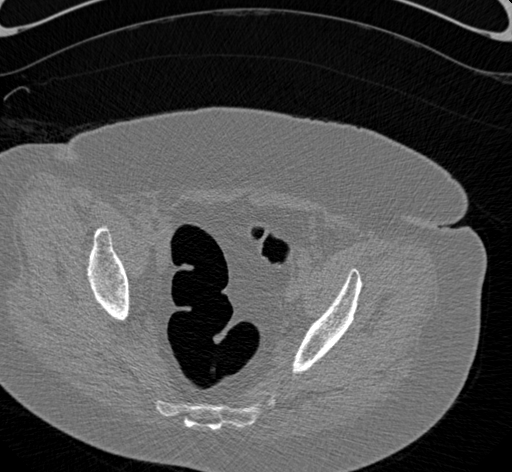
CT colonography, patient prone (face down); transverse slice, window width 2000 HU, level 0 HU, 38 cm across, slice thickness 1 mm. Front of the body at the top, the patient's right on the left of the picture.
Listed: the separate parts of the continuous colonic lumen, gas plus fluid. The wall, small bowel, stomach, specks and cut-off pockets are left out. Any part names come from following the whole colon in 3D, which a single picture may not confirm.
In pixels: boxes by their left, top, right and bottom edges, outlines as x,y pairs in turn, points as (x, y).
The slice lies about 10 cm below the iliac crests. Colon lumen: 2 pieces.
1. Colon, on the patient's right: outline (184,225,197,227,210,236,225,261,227,282,220,293,226,296,232,312,211,337,213,343,218,345,242,322,253,325,258,333,257,346,245,363,208,387,196,384,184,373,168,335,172,315,192,310,191,305,177,305,172,295,175,274,195,268,190,263,178,265,173,261,172,238); 3.2 cm wide; gas-filled, no fluid.
2. Colon, near the midline: (l=263, t=235, r=287, b=261); 1.5 cm wide; gas-filled, no fluid.
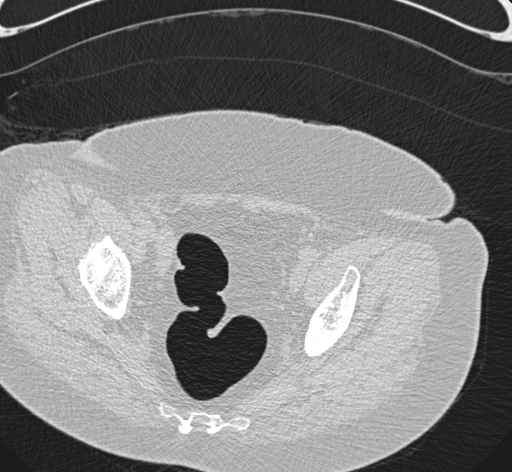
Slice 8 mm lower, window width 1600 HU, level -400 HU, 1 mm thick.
One piece of colon lumen.
1. Colon, on the patient's right: outline (187,234,209,239,227,262,226,284,215,292,224,311,205,330,206,335,214,338,233,318,245,316,255,320,266,336,255,365,217,396,206,399,194,398,181,385,167,349,168,331,178,315,200,309,181,300,175,282,176,272,186,267,177,248); 4.3 cm wide; filled with gas.
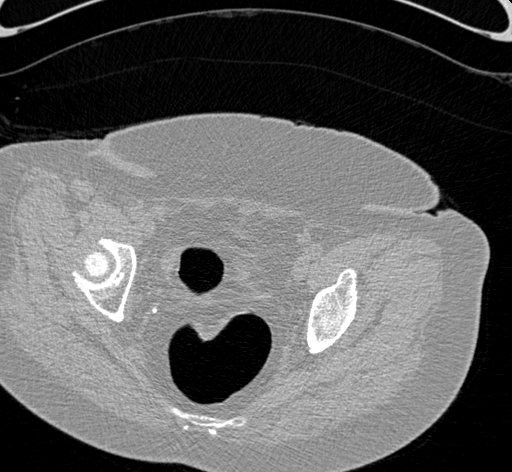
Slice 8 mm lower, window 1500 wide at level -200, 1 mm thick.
Colon lumen: 2 pieces.
1. Colon: (l=169, t=315, r=270, b=403); 4.5 cm wide; gas only.
2. Colon, on the patient's right: (l=179, t=249, r=222, b=292); 2.9 cm wide; gas only.